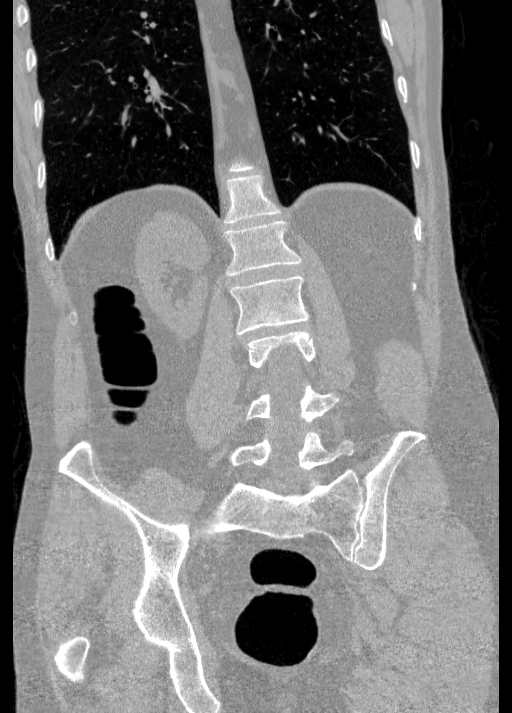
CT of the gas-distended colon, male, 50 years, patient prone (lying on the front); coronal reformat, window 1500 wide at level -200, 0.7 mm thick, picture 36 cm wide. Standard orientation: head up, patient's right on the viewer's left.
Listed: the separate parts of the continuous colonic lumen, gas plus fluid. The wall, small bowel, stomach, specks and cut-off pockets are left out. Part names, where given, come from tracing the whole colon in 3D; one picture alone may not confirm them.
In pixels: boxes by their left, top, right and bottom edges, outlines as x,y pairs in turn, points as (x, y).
Colon lumen: 5 pieces.
1. Ascending colon near the hepatic flexure, on the patient's right: (l=94, t=286, r=156, b=385); 3.6 cm wide; gas only.
2. Ascending colon, on the patient's right: (l=109, t=390, r=146, b=407); 1.2 cm wide; gas only.
3. Ascending colon, on the patient's right: (l=115, t=411, r=133, b=423); 0.8 cm wide; gas only.
4. Rectum: (l=236, t=592, r=316, b=665); 4.9 cm wide; filled with gas.
5. Rectosigmoid region, near the midline: (l=251, t=550, r=315, b=587); 2.4 cm wide; gas only.